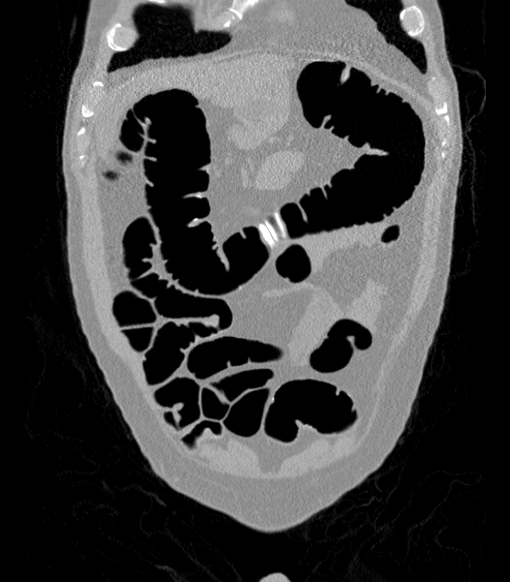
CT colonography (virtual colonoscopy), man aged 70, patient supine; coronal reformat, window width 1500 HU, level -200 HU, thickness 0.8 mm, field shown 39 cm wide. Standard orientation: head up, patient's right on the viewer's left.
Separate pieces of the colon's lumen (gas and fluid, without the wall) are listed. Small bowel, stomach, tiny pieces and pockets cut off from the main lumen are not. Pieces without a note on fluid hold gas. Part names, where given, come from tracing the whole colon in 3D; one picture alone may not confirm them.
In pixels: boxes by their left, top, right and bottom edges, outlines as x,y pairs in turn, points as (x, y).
6 separate pieces of colon lumen.
Cecum, on the patient's right, at (l=113, t=292, r=155, b=325): 2.2 cm wide. Right colic (hepatic) flexure running into the ascending colon, on the patient's right, at (l=121, t=111, r=142, b=150): 1.4 cm wide. Cecum, on the patient's right, at outline (142,328,151,328,151,332,147,345,140,350,136,349,131,344,130,339,123,331): 1.5 cm wide. Transverse colon running into the right colic (hepatic) flexure, on the patient's right, at outline (173,89,196,99,209,141,209,161,197,169,208,176,206,189,181,197,205,197,209,210,185,225,210,225,215,242,210,247,226,272,230,263,223,245,237,233,246,239,245,227,256,228,267,252,256,272,220,294,187,288,173,278,148,204,146,185,154,183,144,160,157,158,145,152,157,140,148,132,152,121,137,117,134,105): 4.1 cm wide, gas, with bright residue at its wall. Sigmoid colon, on the patient's left, at (l=265, t=379, r=355, b=440): 3.4 cm wide. Transverse colon, on the patient's left, at outline (313,62,342,62,340,85,354,68,370,87,377,85,377,94,383,90,408,103,421,123,423,166,408,199,381,219,291,237,281,215,285,205,295,204,307,223,300,203,305,194,320,188,327,200,325,186,332,187,337,173,353,170,363,155,389,154,367,141,355,146,348,134,333,132,333,124,325,127,331,114,317,127,308,121,297,83): 4.3 cm wide, gas-filled; some tagged residue lies along the wall.